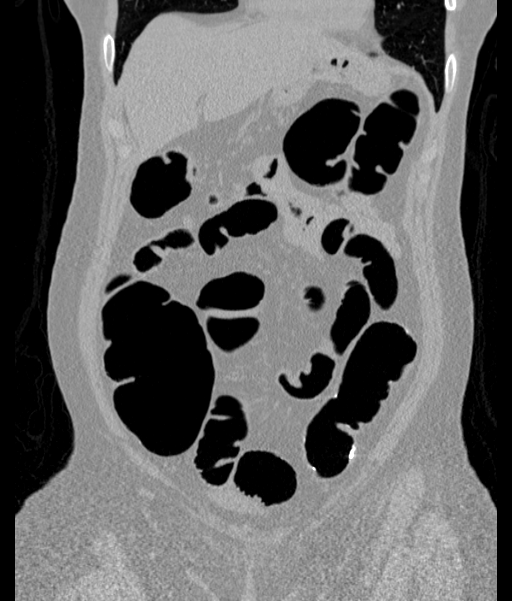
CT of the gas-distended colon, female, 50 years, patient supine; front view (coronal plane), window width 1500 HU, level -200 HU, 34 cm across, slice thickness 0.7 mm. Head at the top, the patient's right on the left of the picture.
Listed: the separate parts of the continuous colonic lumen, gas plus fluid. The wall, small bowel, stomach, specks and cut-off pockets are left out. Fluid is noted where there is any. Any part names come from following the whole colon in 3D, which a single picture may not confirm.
In pixels: boxes by their left, top, right and bottom edges, outlines as x,y pairs in turn, points as (x, y).
The open lumen of the colon shows in 10 places.
Cecum near the ascending colon, on the patient's right, at (l=102, t=282, r=213, b=455): 5.5 cm wide. Ascending colon near the cecum, on the patient's right, at (l=107, t=276, r=128, b=290): 0.5 cm wide. Hepatic flexure running into the ascending colon, on the patient's right, at (l=131, t=152, r=190, b=217): 3.2 cm wide. Sigmoid colon, near the midline, at outline (221,396,232,397,238,402,246,430,241,439,236,439,231,444,235,448,238,447,237,453,221,457,214,462,213,469,232,462,226,480,217,484,208,482,203,477,203,469,198,468,195,459,209,420,226,420,232,417,223,413,212,413,212,409,217,405,216,401): 2.0 cm wide. Sigmoid colon, near the midline, at (l=197, t=272, r=263, b=309): 2.4 cm wide. Sigmoid colon, near the midline, at (l=208, t=318, r=258, b=349): 1.9 cm wide. Sigmoid colon, near the midline, at (l=234, t=452, r=295, b=505): 2.8 cm wide. Descending colon, on the patient's left, at (l=283, t=99, r=359, b=184): 3.4 cm wide. Sigmoid colon, on the patient's left, at outline (382,322,402,328,415,343,414,356,402,365,396,380,390,378,386,382,387,394,378,401,369,421,357,421,357,428,345,422,334,423,352,442,344,455,344,468,334,475,322,476,308,460,308,426,330,400,337,398,348,360,364,332,372,324): 3.4 cm wide, gas-filled; some tagged residue lies along the wall. Transverse colon near the left colic (splenic) flexure, on the patient's left, at outline (401,90,416,98,418,111,415,115,410,114,415,123,412,134,408,141,397,142,402,153,394,171,388,172,380,164,374,166,374,171,385,177,381,188,373,193,358,191,350,187,353,169,360,169,354,159,358,137,367,134,364,129,366,119,379,105,399,107,391,96): 2.6 cm wide.